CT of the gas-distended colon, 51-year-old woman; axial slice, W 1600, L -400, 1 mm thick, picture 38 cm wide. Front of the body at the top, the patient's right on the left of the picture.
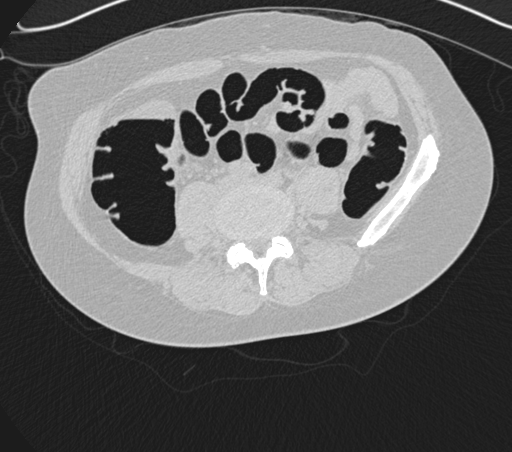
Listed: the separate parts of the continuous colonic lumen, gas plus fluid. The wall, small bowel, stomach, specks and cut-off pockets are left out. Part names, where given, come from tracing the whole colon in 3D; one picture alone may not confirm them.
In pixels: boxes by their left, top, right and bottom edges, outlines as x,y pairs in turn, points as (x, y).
Position: prone (lying on the front), as the fluid layers on the anterior side.
Height: about 1 cm below the top of the iliac crests. 2 separate pieces of colon lumen.
Cecum near the ascending colon, on the patient's right, at (l=92, t=101, r=174, b=244): 4.1 cm wide, about 10% fluid, untagged (30 HU), up to 15 mm deep, fluid at (l=124, t=101, r=173, b=120). Sigmoid-descending junction, on the patient's left, at outline (371,121,399,128,405,146,399,144,397,148,403,152,403,160,391,179,375,183,378,190,387,187,385,192,359,217,352,217,343,209,343,201,347,198,344,190,352,169,362,157,373,156,368,147,375,145,372,139,375,130,365,130): 2.3 cm wide, filled with gas.
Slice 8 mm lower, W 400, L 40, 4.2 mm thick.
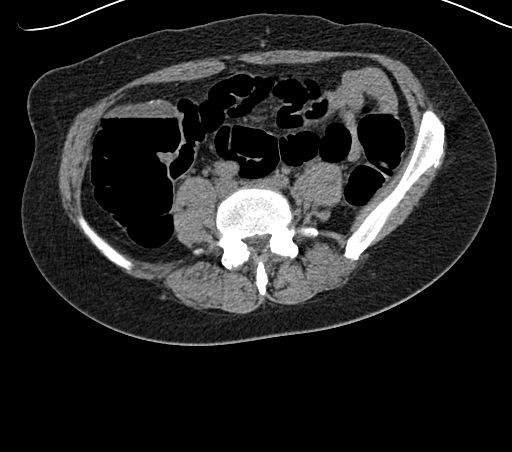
4 separate pieces of colon lumen.
Cecum, on the patient's right, at (l=92, t=100, r=179, b=224): 4.2 cm wide, 15% of it is fluid, not tagged, about 20 HU, up to 16 mm deep, fluid at (l=106, t=100, r=175, b=120). Cecum near the ascending colon, on the patient's right, at (l=130, t=217, r=171, b=245): 1.7 cm wide, gas only. Sigmoid-descending junction, on the patient's left, at outline (360,167,367,167,379,174,382,177,382,180,364,200,359,203,352,203,346,197,345,191,350,183,352,173): 2.0 cm wide, gas-filled, no fluid. Sigmoid-descending junction, on the patient's left, at (l=359, t=115, r=403, b=166): 2.7 cm wide, gas only.
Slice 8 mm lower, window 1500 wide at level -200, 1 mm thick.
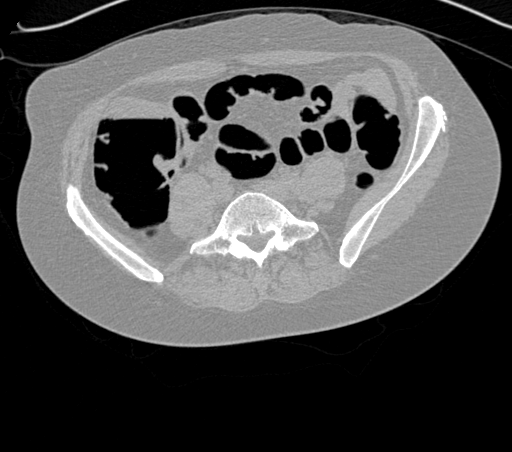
Colon lumen: 3 pieces.
Cecum, on the patient's right, at (l=94, t=97, r=175, b=227): 4.4 cm wide, 15% of it is fluid, untagged (30 HU), up to 18 mm deep, fluid at (l=104, t=97, r=172, b=120). Sigmoid-descending junction, on the patient's left, at (l=353, t=96, r=399, b=168): 2.7 cm wide, no fluid. Sigmoid-descending junction, on the patient's left, at (l=357, t=173, r=372, b=187): 0.9 cm wide, filled with gas.